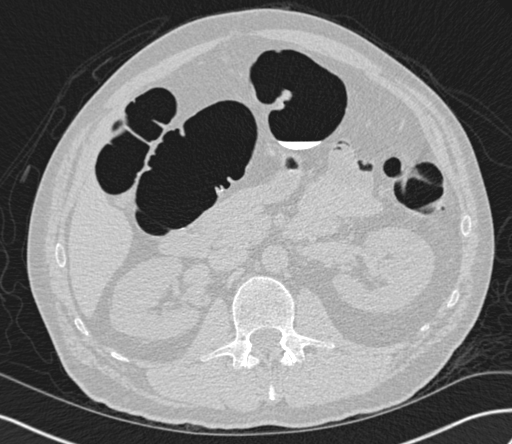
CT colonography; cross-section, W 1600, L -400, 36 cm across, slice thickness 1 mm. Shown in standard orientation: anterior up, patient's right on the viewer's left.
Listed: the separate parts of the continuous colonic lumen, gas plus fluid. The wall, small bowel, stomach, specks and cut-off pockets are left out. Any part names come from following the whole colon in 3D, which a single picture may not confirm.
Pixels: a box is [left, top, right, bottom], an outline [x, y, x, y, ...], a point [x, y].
The fluid lies against the posterior wall of the bowel, so the patient is supine (face up).
The slice lies about 9 cm above the top of the iliac crests. The open lumen of the colon shows in 4 places.
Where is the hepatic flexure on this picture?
On the patient's right, outline [224, 101, 242, 104, 255, 123, 255, 140, 243, 174, 237, 179, 228, 175, 227, 187, 215, 185, 214, 202, 184, 226, 167, 227, 163, 234, 147, 232, 137, 220, 136, 213, 141, 210, 136, 199, 142, 174, 152, 169, 148, 163, 151, 156, 169, 131, 178, 129, 184, 137, 187, 120], 4.8 cm wide, gas only.
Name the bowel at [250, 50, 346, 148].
Transverse colon, 3.8 cm wide, about 5% fluid, tagged (1320 HU), up to 6 mm deep, fluid at [279, 140, 319, 148].
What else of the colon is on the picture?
Descending colon, on the patient's left, [384, 158, 399, 176], 1.1 cm wide, no fluid.
Descending colon, on the patient's left, outline [422, 163, 432, 164, 439, 171, 441, 182, 438, 185, 441, 187, 442, 192, 434, 200, 417, 208, 411, 208, 397, 198, 394, 189, 395, 184, 400, 186, 399, 189, 402, 194, 406, 191, 408, 180, 412, 178, 431, 184, 432, 182, 420, 173, 416, 167], 1.7 cm wide, filled with gas.